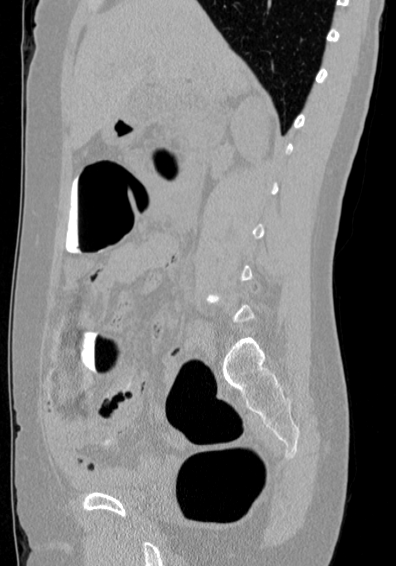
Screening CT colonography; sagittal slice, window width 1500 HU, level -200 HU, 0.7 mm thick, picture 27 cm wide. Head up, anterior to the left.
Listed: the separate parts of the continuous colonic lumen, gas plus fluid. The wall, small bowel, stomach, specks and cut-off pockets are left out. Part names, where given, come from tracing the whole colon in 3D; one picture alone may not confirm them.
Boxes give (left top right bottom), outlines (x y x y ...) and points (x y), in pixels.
The fluid lies against the front wall of the bowel, so the patient is prone.
The plane lies 3 cm right of the midline. The open lumen of the colon shows in 5 places.
1. Transverse colon: (66 161 147 252); 4.1 cm wide; 15% of it is fluid, tagged (700 HU), up to 11 mm deep, fluid at (66 176 81 252).
2. Cecum: (82 333 116 372); 2.1 cm wide; about 45% fluid, contrast-tagged, about 890 HU, up to 11 mm deep, fluid at (82 333 97 372).
3. Right colic (hepatic) flexure: (154 151 176 178); 1.2 cm wide; gas only.
4. Sigmoid colon near the rectum: outline (190 361 199 361 210 370 215 381 215 398 231 407 241 421 242 431 238 437 226 442 198 444 168 420 167 398 181 368); 3.4 cm wide; filled with gas.
5. Rectum: (176 449 264 522); 4.8 cm wide; no fluid.